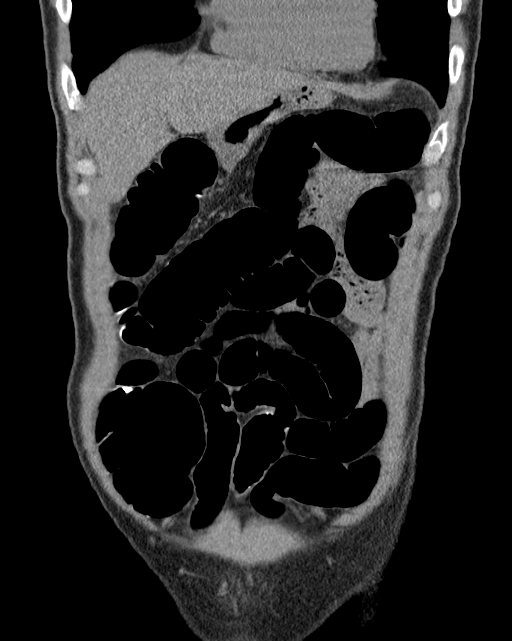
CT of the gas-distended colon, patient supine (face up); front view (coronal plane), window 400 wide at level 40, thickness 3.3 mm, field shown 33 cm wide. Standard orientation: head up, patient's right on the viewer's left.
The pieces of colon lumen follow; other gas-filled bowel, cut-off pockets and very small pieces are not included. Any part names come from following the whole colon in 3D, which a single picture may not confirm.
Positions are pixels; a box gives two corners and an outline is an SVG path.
The open lumen of the colon shows in 7 places.
1. Cecum, on the patient's right: x1=99 y1=382 x2=203 y2=515; 5.6 cm wide; gas, with bright residue at its wall.
2. Transverse colon running into the hepatic flexure, on the patient's right: outline M181 140L199 142L212 153L216 168L212 182L190 192L197 209L172 244L162 253L147 251L152 259L140 274H125L114 263L112 252L115 241L122 239L117 227L122 211L131 205L129 192L140 188L139 176L147 172L157 174L153 164L167 174L163 154Z; 3.9 cm wide; gas-filled, no fluid.
3. Transverse colon, on the patient's right: x1=113 y1=283 x2=133 y2=307; 1.3 cm wide; no fluid.
4. Cecum, on the patient's right: x1=119 y1=363 x2=154 y2=383; 1.3 cm wide; no fluid.
5. Transverse colon near the left colic (splenic) flexure, across the midline: outline M332 113L360 116L374 130L380 115H418L427 130L423 139L417 134V160L397 169L350 166L314 137L309 146L317 156L301 168L305 174L283 253H272L259 270L239 274L237 285L224 289L223 304L212 297L214 315L197 316L201 331L179 350L163 352L125 340L135 317L155 329L141 300L176 257L240 212L253 208L274 215L258 204L255 192L261 158L277 127L297 116L308 125L309 118Z; 3.7 cm wide; filled with gas.
6. Sigmoid colon, on the patient's left: x1=252 y1=457 x2=376 y2=511; 2.8 cm wide; gas-filled, no fluid.
7. Descending colon, on the patient's left: x1=346 y1=186 x2=412 y2=277; 2.9 cm wide; gas-filled, no fluid.